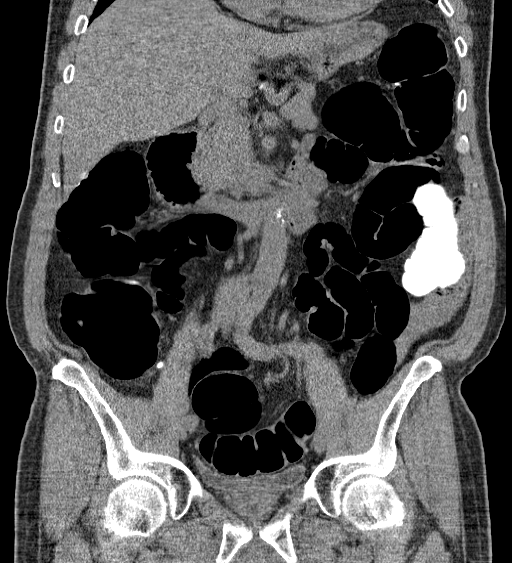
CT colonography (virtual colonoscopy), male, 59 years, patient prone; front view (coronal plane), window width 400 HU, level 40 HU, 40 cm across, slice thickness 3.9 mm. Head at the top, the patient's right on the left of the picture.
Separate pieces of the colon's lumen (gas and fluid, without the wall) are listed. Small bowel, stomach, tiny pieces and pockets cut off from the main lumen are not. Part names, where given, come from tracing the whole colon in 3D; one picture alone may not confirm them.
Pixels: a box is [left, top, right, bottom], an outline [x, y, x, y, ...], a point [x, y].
The open lumen of the colon shows in 13 places.
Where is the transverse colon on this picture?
Transverse colon running into the right colic (hepatic) flexure, on the patient's right, outline [128, 153, 140, 158, 142, 168, 133, 170, 146, 180, 147, 205, 141, 211, 128, 210, 119, 217, 132, 218, 129, 226, 107, 221, 90, 231, 109, 228, 111, 237, 126, 236, 134, 245, 138, 264, 127, 273, 108, 270, 85, 275, 73, 259, 70, 235, 58, 226, 59, 212, 65, 204, 80, 205, 72, 193, 82, 181, 88, 182, 104, 159], 4.2 cm wide, no fluid; on the patient's right, [138, 235, 155, 258], 1.2 cm wide, gas only; on the patient's left, outline [359, 84, 374, 86, 378, 93, 371, 98, 377, 101, 384, 97, 395, 113, 397, 135, 401, 140, 404, 134, 409, 146, 404, 156, 396, 157, 397, 151, 393, 149, 389, 159, 374, 160, 362, 147, 364, 140, 354, 143, 326, 126, 323, 114, 329, 100], 3.8 cm wide, filled with gas; left colic (splenic) flexure running into the transverse colon, on the patient's left, outline [414, 26, 428, 29, 442, 44, 445, 55, 434, 71, 417, 76, 425, 79, 443, 71, 453, 83, 448, 130, 429, 149, 421, 148, 411, 136, 410, 132, 423, 132, 407, 124, 396, 95, 396, 89, 402, 89, 402, 83, 411, 79, 389, 80, 379, 68, 384, 46], 3.8 cm wide, filled with gas.
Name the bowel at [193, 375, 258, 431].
Rectosigmoid region, 3.2 cm wide, filled with gas.
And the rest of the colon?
Ascending colon, on the patient's right, [63, 283, 158, 366], 5.3 cm wide, gas-filled, no fluid.
Ascending colon, on the patient's right, [114, 372, 137, 378], 0.5 cm wide, filled with gas.
Sigmoid colon, on the patient's right, [200, 435, 214, 459], 0.9 cm wide, gas-filled, no fluid.
Sigmoid colon, near the midline, [214, 431, 282, 474], 2.4 cm wide, gas only.
Sigmoid colon, near the midline, outline [279, 425, 291, 438, 291, 442, 300, 448, 301, 453, 298, 458, 291, 461, 288, 459, 287, 452, 278, 437, 276, 428], 1.1 cm wide, gas-filled, no fluid.
Sigmoid colon, on the patient's left, [286, 402, 314, 433], 1.9 cm wide, gas-filled, no fluid.
Junction of the sigmoid and descending colon, on the patient's left, [352, 339, 394, 391], 2.7 cm wide, gas-filled, no fluid.
Descending colon, on the patient's left, outline [424, 185, 440, 187, 451, 203, 457, 251, 463, 259, 463, 268, 453, 283, 416, 295, 404, 286, 406, 270, 416, 266, 423, 270, 433, 268, 427, 260, 413, 254, 423, 230, 429, 227, 414, 202, 416, 191], 2.9 cm wide, filled with fluid, contrast-tagged, about 800 HU.